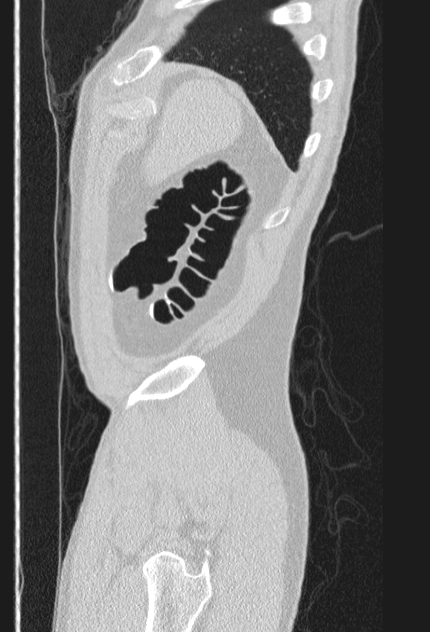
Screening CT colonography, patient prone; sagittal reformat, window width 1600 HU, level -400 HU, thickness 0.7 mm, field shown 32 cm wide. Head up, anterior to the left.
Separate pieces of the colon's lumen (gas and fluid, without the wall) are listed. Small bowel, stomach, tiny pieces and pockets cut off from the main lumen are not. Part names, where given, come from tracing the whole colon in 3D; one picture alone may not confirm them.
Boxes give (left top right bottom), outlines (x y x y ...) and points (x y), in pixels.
The plane lies 13 cm right of the midline. Colon lumen: 5 pieces.
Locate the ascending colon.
Ascending colon near the cecum, outline (162 300 167 306 168 313 172 317 168 321 165 321 164 323 156 319 149 313 150 304 154 304), 1.2 cm wide, 15% of it is fluid, contrast-tagged, about 620 HU, up to 4 mm deep, fluid at (149 304 154 315); outline (173 288 179 288 186 296 192 300 193 304 189 309 184 310 178 303 168 296 169 290), 1.0 cm wide, gas-filled, no fluid; outline (185 267 187 267 197 276 208 281 206 288 201 296 196 297 192 295 181 282 179 278 181 272), 1.3 cm wide, gas only; outline (244 190 248 196 245 211 231 237 229 250 222 266 217 270 214 278 211 278 188 264 189 257 200 262 205 261 191 249 191 246 195 239 201 243 206 242 198 233 201 229 214 230 206 224 211 215 214 214 225 221 236 218 219 210 238 208 239 205 226 206 221 203 223 198), 1.9 cm wide, gas only.
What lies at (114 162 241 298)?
Transverse colon running into the hepatic flexure, 3.0 cm wide, gas-filled; some tagged residue lies along the wall.